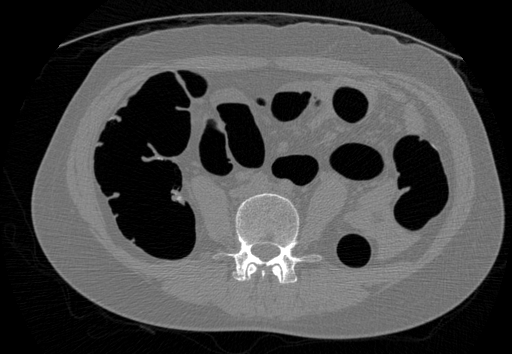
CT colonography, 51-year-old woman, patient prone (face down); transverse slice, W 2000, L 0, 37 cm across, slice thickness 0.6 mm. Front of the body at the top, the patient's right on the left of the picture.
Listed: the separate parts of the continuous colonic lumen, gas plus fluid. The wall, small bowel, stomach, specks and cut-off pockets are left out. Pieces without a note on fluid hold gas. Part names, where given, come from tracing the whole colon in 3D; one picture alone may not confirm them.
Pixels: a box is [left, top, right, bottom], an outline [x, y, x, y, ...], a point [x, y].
Level: about 3 cm above the top of the iliac crests. 4 separate pieces of colon lumen.
| Part | Side | Place | Width |
| --- | --- | --- | --- |
| stretch from the ascending colon to the cecum | on the patient's right | [94, 72, 194, 258] | 4.2 cm |
| cecum | on the patient's right | outline [178, 71, 188, 71, 200, 76, 204, 80, 206, 85, 204, 92, 199, 96, 193, 96, 188, 90, 185, 80] | 1.4 cm |
| descending colon | on the patient's left | [337, 234, 369, 266] | 2.3 cm |
| transverse colon | on the patient's left | [394, 136, 447, 229] | 3.0 cm |